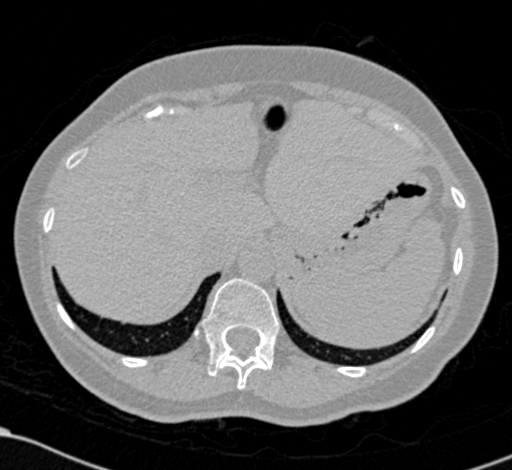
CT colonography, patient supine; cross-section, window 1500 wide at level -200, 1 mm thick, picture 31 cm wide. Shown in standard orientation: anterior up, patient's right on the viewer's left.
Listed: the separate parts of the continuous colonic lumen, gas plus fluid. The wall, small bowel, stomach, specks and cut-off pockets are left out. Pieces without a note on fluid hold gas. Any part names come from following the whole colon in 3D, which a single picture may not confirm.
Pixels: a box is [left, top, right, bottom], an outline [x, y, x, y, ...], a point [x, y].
The slice lies about 15 cm above the iliac crests. Colon lumen: one piece.
Colonic loop, near the midline, at [266, 106, 284, 129]: 1.0 cm wide.
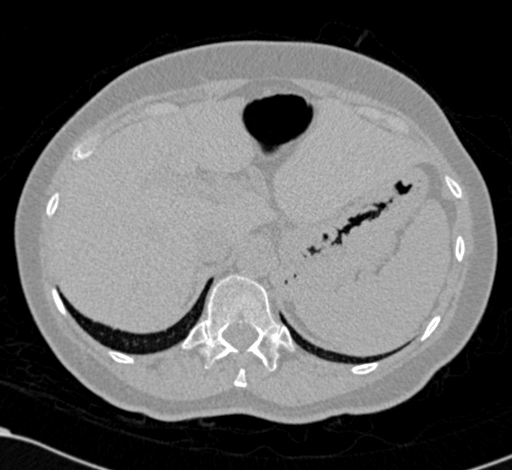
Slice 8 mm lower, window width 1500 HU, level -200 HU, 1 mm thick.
One piece of colon lumen.
Colonic loop, near the midline, at [244, 95, 311, 150]: 2.9 cm wide.
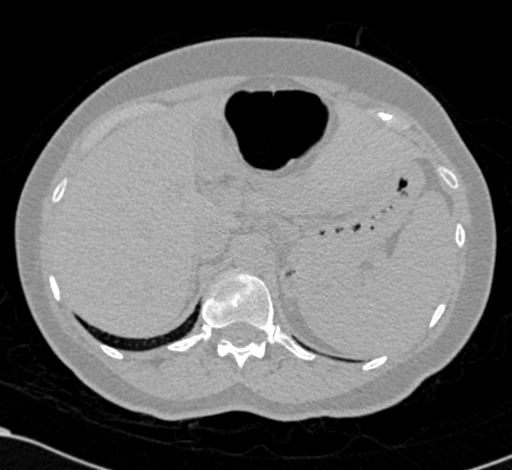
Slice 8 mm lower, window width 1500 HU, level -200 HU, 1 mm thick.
The open lumen of the colon shows in one place.
Colonic loop, near the midline, at [225, 91, 327, 169]: 4.2 cm wide.